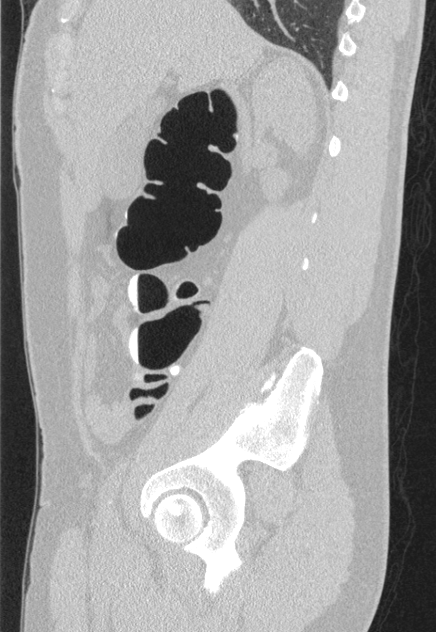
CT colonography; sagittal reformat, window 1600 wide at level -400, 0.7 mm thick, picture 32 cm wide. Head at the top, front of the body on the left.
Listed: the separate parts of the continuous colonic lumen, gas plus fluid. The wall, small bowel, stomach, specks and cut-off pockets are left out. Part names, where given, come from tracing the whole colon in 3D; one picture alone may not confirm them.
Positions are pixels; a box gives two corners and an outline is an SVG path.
Patient prone: fluid settles along the anterior wall.
The plane lies 5 cm right of the midline. Colon lumen: 3 pieces.
| Part | Place | Width | Content |
| --- | --- | --- | --- |
| transverse colon running into the right colic (hepatic) flexure | outline M214 90L222 91L234 109L235 130L231 136L235 144L228 151L211 143L206 148L228 162L230 174L220 190L202 181L195 186L219 199V208L213 210L220 213L219 226L207 242L198 244L194 250L185 244L186 254L178 260L145 269L131 267L119 255V232L129 225V208L137 198H156L145 190L146 185L164 183L147 177V147L154 139L164 145L168 143L159 135L162 119L173 108L177 112L185 97L206 93L207 109L213 113Z | 4.5 cm | gas only |
| cecum-ascending junction | x1=129 y1=275 x2=166 y2=312 | 2.5 cm | 25% of it is fluid, tagged bright, near 630 HU, up to 9 mm deep, fluid at x1=129 y1=276 x2=140 y2=310 |
| cecum near the ascending colon | outline M184 306L196 309L200 322L182 352L161 368H149L140 362L136 363L129 348L133 331L141 324L160 320Z | 3.5 cm | fluid fills about 10%, tagged bright, near 640 HU, up to 9 mm deep, fluid at x1=129 y1=328 x2=140 y2=363 |